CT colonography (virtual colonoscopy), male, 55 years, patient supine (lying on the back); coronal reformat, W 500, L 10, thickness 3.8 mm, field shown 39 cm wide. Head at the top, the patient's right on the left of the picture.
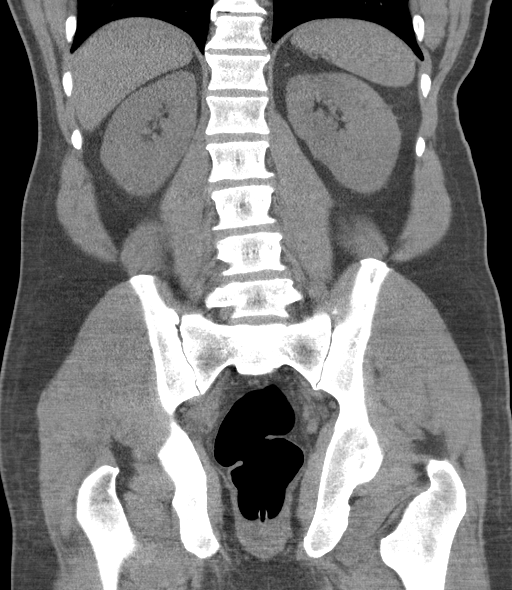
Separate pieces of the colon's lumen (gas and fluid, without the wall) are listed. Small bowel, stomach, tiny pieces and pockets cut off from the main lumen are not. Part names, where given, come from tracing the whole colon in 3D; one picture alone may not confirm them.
In pixels: boxes by their left, top, right and bottom edges, outlines as x,y pairs in turn, points as (x, y).
One piece of colon lumen.
1. Rectum, near the midline: outline (268,388,274,388,274,394,283,397,293,420,284,432,269,432,262,439,283,440,293,445,302,460,282,488,277,512,269,515,271,511,263,500,256,515,250,518,240,507,242,497,232,474,245,463,238,458,223,464,216,456,216,442,234,405,247,395,265,394); 3.8 cm wide; filled with gas.